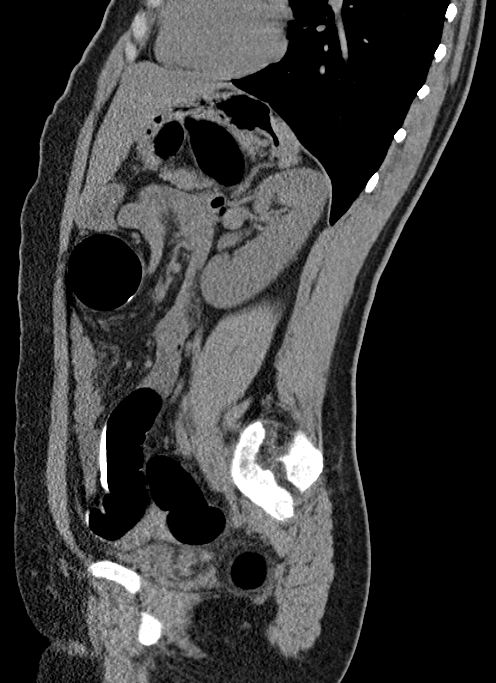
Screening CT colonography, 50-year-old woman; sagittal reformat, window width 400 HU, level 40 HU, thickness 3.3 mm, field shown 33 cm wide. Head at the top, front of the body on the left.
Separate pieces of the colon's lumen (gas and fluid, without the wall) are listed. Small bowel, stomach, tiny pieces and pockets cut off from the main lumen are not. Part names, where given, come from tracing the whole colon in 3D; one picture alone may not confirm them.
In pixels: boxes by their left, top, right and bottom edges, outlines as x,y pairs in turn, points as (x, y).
The fluid lies against the anterior wall of the bowel, so the patient is prone (lying on the front).
The plane lies 5 cm left of the midline. 6 separate pieces of colon lumen.
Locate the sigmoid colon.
Outline (144,389,158,401,137,445,141,462,135,470,141,475,140,485,147,500,126,530,117,537,106,537,96,532,90,521,94,512,101,516,110,512,104,502,107,495,114,493,102,481,103,431,118,407), 2.5 cm wide, fluid fills about 5%, tagged bright, near 950 HU, up to 6 mm deep, fluid at (l=101, t=436, r=109, b=488); outline (157,458,173,461,194,484,205,507,216,509,221,514,222,526,212,538,196,543,182,541,175,535,169,521,174,508,160,506,148,477,148,465), 2.7 cm wide, no fluid.
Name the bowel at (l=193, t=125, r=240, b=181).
Descending colon running into the splenic flexure, 2.5 cm wide, gas-filled, no fluid.
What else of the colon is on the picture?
Transverse colon, (l=70, t=236, r=140, b=308), 4.5 cm wide, gas-filled, no fluid.
Splenic flexure, (l=157, t=125, r=181, b=154), 1.3 cm wide, gas only.
Rectum, (l=235, t=557, r=262, b=585), 1.8 cm wide, gas only.